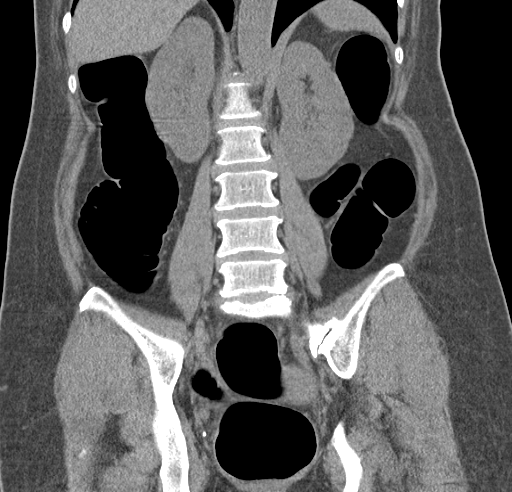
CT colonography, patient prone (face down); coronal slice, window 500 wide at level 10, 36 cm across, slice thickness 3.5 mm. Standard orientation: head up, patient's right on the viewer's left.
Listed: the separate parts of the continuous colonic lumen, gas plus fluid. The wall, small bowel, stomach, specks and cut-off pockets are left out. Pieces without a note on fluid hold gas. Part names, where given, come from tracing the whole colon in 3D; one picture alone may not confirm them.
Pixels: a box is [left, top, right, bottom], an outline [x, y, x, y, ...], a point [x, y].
Colon lumen: 7 pieces.
1. Stretch from the hepatic flexure to the upper cecum or lowest ascending colon, on the patient's right: outline [120, 57, 134, 57, 144, 68, 143, 104, 154, 135, 162, 145, 177, 193, 170, 218, 163, 223, 165, 229, 160, 233, 157, 252, 143, 251, 137, 255, 155, 257, 154, 267, 108, 273, 86, 243, 80, 222, 89, 225, 81, 213, 85, 205, 98, 210, 98, 205, 88, 199, 94, 188, 99, 189, 107, 181, 120, 190, 123, 187, 122, 178, 109, 173, 103, 160, 102, 130, 107, 125, 99, 107, 115, 97, 107, 94, 95, 100, 88, 98, 82, 88, 80, 69]; 4.6 cm wide.
2. Cecum, on the patient's right: [119, 273, 151, 286]; 0.7 cm wide.
3. Rectum, near the midline: [216, 403, 314, 477]; 5.2 cm wide.
4. Rectum near the sigmoid colon, near the midline: [217, 325, 278, 395]; 4.0 cm wide.
5. Descending colon, on the patient's left: outline [359, 191, 385, 218, 386, 223, 380, 233, 379, 243, 370, 248, 372, 252, 368, 258, 357, 264, 345, 265, 335, 259, 332, 235, 351, 200, 354, 197, 366, 199, 358, 194]; 3.0 cm wide.
6. Descending colon running into the splenic flexure, on the patient's left: [337, 36, 388, 120]; 3.4 cm wide.
7. Descending colon, on the patient's left: [363, 159, 413, 215]; 3.1 cm wide.